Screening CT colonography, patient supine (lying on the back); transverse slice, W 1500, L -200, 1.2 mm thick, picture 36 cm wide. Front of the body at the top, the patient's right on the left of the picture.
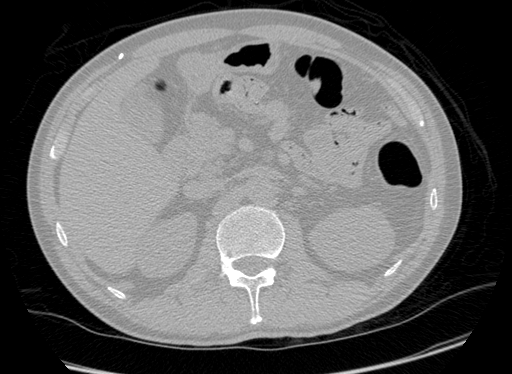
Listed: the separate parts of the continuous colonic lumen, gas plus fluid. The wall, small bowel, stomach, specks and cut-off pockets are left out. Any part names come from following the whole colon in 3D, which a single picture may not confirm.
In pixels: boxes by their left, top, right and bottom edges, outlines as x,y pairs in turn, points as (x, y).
Level: about 11 cm above the top of the iliac crests. 2 separate pieces of colon lumen.
Transverse colon, on the patient's left, at outline (306,55,310,57,310,66,317,57,320,57,332,61,338,67,341,76,341,88,339,91,341,98,335,106,324,106,316,100,316,95,322,84,320,76,310,79,310,70,308,68,304,75,301,75,297,71,296,62): 1.5 cm wide, gas-filled, no fluid. Descending colon near the left colic (splenic) flexure, on the patient's left, at (l=379, t=142, r=421, b=186): 2.4 cm wide, no fluid.